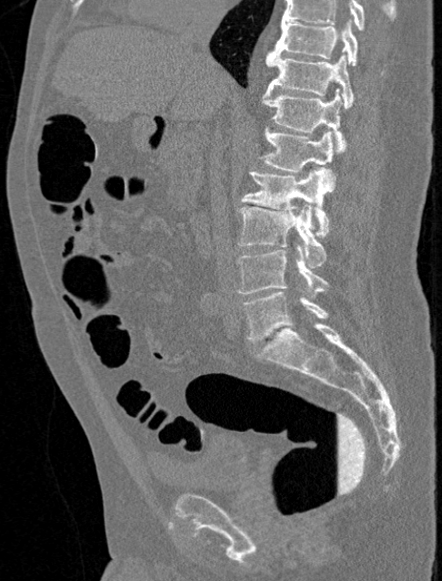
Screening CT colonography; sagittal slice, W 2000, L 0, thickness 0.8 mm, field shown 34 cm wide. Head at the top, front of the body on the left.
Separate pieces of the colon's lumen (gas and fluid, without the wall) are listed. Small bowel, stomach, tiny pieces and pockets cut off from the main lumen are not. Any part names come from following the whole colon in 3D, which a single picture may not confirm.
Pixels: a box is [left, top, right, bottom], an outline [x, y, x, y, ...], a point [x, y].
Patient supine (face up): fluid settles along the back wall.
The plane lies 1 cm right of the midline. 10 separate pieces of colon lumen.
Transverse colon at [38, 115, 94, 202]: 3.5 cm wide, gas, with bright residue at its wall. Cecum at [63, 256, 107, 303]: 3.0 cm wide, no fluid. Sigmoid colon at [87, 315, 129, 367]: 2.5 cm wide, gas-filled, no fluid. Transverse colon at [105, 177, 123, 199]: 1.3 cm wide, filled with gas. Sigmoid colon at outline [130, 380, 138, 382, 140, 386, 138, 389, 149, 394, 148, 399, 135, 414, 135, 416, 127, 413, 127, 411, 123, 406, 120, 405, 117, 399, 121, 388]: 1.8 cm wide, gas only. Transverse colon near the hepatic flexure at [129, 179, 142, 193]: 0.8 cm wide, no fluid. Sigmoid colon at [140, 403, 154, 421]: 0.4 cm wide, no fluid. Sigmoid colon at [149, 411, 165, 429]: 0.7 cm wide, no fluid. Sigmoid colon at outline [180, 416, 185, 420, 192, 422, 196, 430, 203, 431, 203, 435, 199, 437, 200, 447, 198, 450, 187, 449, 185, 447, 187, 440, 184, 437, 181, 437, 176, 442, 163, 442, 160, 440, 159, 433, 169, 423, 172, 423, 177, 417]: 1.5 cm wide, a trace of fluid. Stretch from the rectum to the sigmoid colon at outline [208, 374, 224, 374, 279, 389, 351, 419, 366, 448, 363, 474, 355, 488, 313, 508, 282, 513, 274, 490, 276, 466, 292, 450, 312, 450, 318, 443, 311, 438, 292, 440, 286, 428, 279, 432, 235, 430, 203, 420, 189, 407, 186, 390, 194, 379]: 4.5 cm wide, about 15% fluid, tagged (670 HU), up to 25 mm deep, fluid at [334, 413, 366, 497].